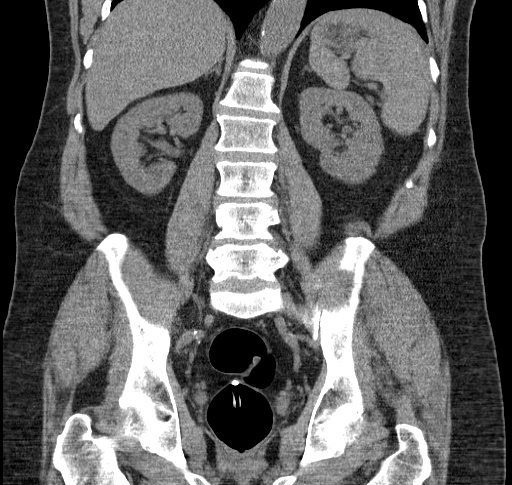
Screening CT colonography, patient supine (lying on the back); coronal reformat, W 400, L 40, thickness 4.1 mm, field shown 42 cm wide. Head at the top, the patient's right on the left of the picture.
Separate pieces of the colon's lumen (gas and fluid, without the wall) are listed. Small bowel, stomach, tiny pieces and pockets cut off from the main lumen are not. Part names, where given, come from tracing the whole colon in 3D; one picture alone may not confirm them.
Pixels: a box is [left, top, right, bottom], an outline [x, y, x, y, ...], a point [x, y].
The open lumen of the colon shows in 3 places.
1. Rectum, near the midline: [208, 385, 270, 448]; 2.5 cm wide; no fluid.
2. Rectosigmoid region, near the midline: [210, 330, 263, 371]; 3.2 cm wide; filled with gas.
3. Rectum, near the midline: outline [268, 359, 270, 359, 272, 363, 272, 371, 268, 379, 260, 384, 248, 382, 248, 380, 254, 375, 254, 372]; 1.1 cm wide; filled with gas.